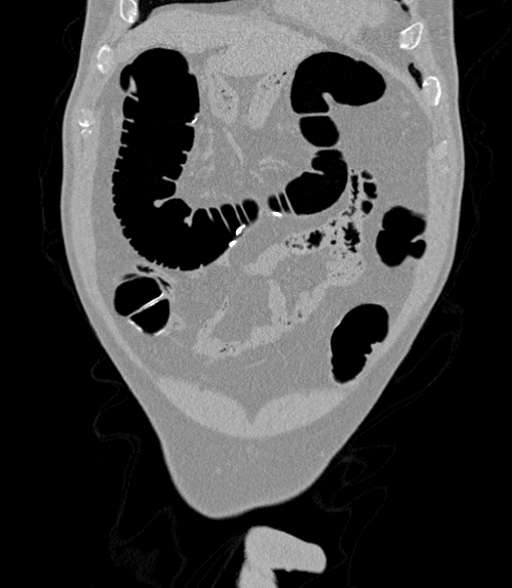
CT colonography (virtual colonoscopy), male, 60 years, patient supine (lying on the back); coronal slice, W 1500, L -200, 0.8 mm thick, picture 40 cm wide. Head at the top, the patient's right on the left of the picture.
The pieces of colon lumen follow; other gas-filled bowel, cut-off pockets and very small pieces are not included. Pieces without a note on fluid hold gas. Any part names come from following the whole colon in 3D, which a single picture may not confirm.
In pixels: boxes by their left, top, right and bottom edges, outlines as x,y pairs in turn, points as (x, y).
Colon lumen: 10 pieces.
1. Transverse colon running into the hepatic flexure, on the patient's right: outline (155,48,185,59,186,72,195,78,198,111,184,123,193,137,190,149,181,151,185,161,178,176,161,176,174,183,173,194,152,204,159,208,181,200,190,209,182,220,188,227,198,209,212,221,210,209,216,209,230,233,221,210,229,205,239,223,221,253,191,269,140,254,114,211,113,174,120,170,115,166,123,158,121,146,128,147,121,140,129,131,123,123,135,122,124,115,124,101,139,100,132,93,137,92,133,76,124,89,121,73); 4.7 cm wide; gas, with bright residue at its wall.
2. Cecum, on the patient's right: (l=115, t=278, r=160, b=315); 2.2 cm wide.
3. Cecum, on the patient's right: outline (164,299,166,299,168,303,168,315,165,323,157,330,152,332,145,331,141,326,132,320,131,317,134,314,141,312); 1.9 cm wide; gas, with bright residue at its wall.
4. Transverse colon, near the midline: (l=243, t=201, r=257, b=219); 0.9 cm wide.
5. Transverse colon, near the midline: (l=269, t=198, r=279, b=210); 0.6 cm wide.
6. Transverse colon, on the patient's left: (l=286, t=151, r=346, b=213); 3.0 cm wide.
7. Left colic (splenic) flexure running into the transverse colon, on the patient's left: (l=291, t=52, r=384, b=112); 3.4 cm wide.
8. Transverse colon, on the patient's left: (l=300, t=117, r=337, b=145); 2.2 cm wide.
9. Sigmoid colon, on the patient's left: outline (364,304,379,305,385,310,386,332,380,341,369,344,369,352,362,354,365,360,360,370,353,377,341,381,333,372,331,338,346,314); 3.0 cm wide.
10. Descending colon, on the patient's left: (l=376, t=207, r=424, b=265); 2.6 cm wide.